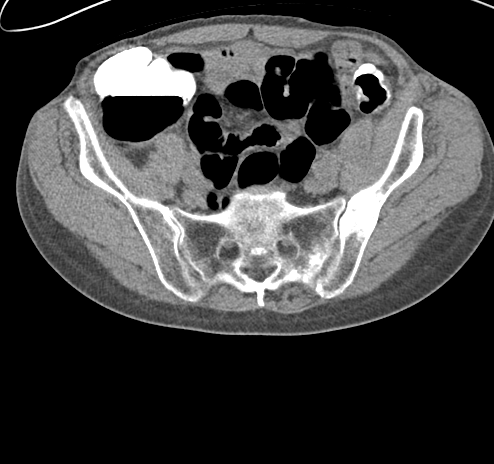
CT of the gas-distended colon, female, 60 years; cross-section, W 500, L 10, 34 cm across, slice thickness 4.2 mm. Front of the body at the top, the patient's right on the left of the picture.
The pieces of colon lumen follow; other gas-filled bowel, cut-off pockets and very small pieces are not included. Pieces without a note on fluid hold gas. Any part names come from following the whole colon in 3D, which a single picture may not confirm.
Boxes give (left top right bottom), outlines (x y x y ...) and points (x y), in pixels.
Patient prone: fluid settles along the front wall.
Level: about 7 cm below the iliac crests. The open lumen of the colon shows in 2 places.
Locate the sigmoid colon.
On the patient's left, outline (365 64 371 65 374 70 380 74 380 77 376 80 375 83 384 91 382 97 369 111 364 111 361 108 361 105 371 104 372 99 364 92 363 87 357 82 357 77 355 74 356 71), 1.4 cm wide, 30% of it is fluid, tagged (970 HU), up to 11 mm deep, fluid at (355 64 380 79).
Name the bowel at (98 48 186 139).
Cecum near the ascending colon, 5.1 cm wide, about 55% fluid, tagged (1120 HU), up to 36 mm deep, fluid at (98 48 186 99).
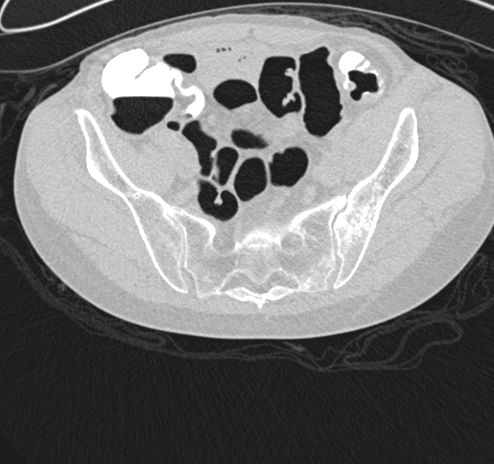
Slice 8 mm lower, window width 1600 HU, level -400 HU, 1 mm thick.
Colon lumen: 2 pieces.
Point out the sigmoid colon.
On the patient's left, outline (348 52 355 52 361 55 375 70 376 90 364 90 360 93 358 99 354 99 351 95 351 92 357 88 357 85 350 79 349 72 343 70 341 65 343 56), 1.6 cm wide, about 50% fluid, contrast-tagged, about 1060 HU, up to 16 mm deep, fluid at (341 52 375 74).
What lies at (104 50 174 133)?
Cecum near the ascending colon, 3.9 cm wide, fluid fills about 60%, tagged (1030 HU), up to 34 mm deep, fluid at (104 50 174 99).
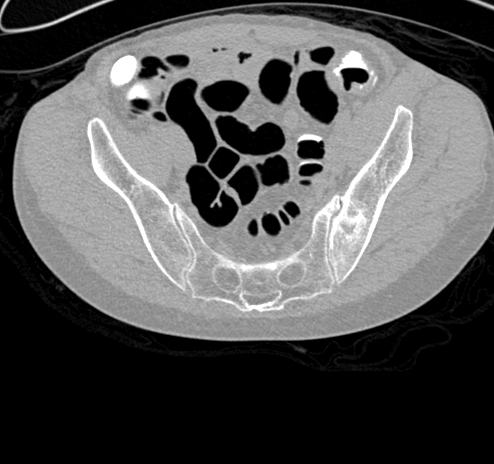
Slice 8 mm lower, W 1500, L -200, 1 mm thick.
Colon lumen: 6 pieces.
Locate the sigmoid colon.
Near the midline, (262 214 279 234), 1.0 cm wide; near the midline, (284 202 298 216), 0.7 cm wide; on the patient's left, (298 141 323 157), 1.2 cm wide, gas, with bright residue at its wall; on the patient's left, (300 164 321 175), 0.8 cm wide, gas-filled; some tagged residue lies along the wall; on the patient's left, outline (352 51 357 52 360 55 367 68 367 78 362 82 351 80 349 82 348 89 346 89 343 74 339 69 337 69 342 59), 1.7 cm wide, 50% of it is fluid, contrast-tagged, about 1110 HU, up to 15 mm deep, fluid at (337 51 367 72).
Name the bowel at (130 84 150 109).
Cecum, 1.1 cm wide, fluid fills about 70%, tagged (690 HU), up to 12 mm deep, fluid at (130 84 150 100).